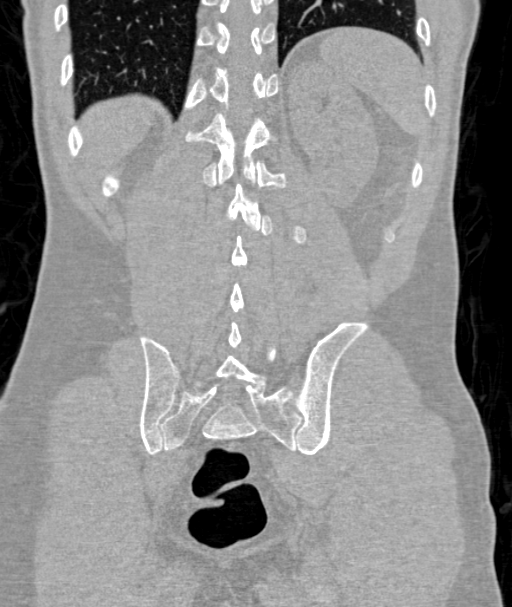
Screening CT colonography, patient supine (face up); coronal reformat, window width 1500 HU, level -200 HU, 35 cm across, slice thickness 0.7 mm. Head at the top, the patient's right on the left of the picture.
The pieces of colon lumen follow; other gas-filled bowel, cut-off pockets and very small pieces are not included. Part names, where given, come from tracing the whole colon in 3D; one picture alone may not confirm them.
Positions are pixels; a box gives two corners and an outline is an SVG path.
Colon lumen: 2 pieces.
| Part | Side | Place | Width | Content |
| --- | --- | --- | --- | --- |
| rectum | near the midline | outline M243 484L255 488L264 509L265 523L259 532L223 547L210 546L196 539L189 529L190 518L201 509L221 507L225 500L217 496Z | 2.9 cm | no fluid |
| rectum near the sigmoid colon | near the midline | outline M214 449L228 453H240L247 461V473L243 477L221 484L209 494L198 496L194 493L192 483L204 464L207 453Z | 2.2 cm | filled with gas |